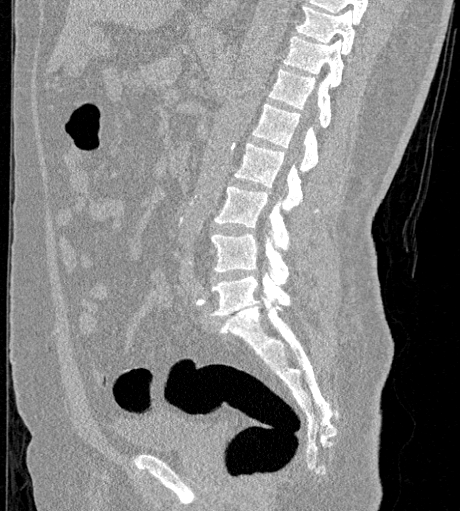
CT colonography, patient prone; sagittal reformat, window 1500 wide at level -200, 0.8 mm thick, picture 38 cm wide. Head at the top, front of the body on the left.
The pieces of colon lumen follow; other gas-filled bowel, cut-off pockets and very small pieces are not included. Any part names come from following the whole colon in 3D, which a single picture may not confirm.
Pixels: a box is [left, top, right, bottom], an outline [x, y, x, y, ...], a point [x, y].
The plane lies in the midline. The open lumen of the colon shows in 3 places.
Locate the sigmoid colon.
[113, 368, 151, 412], 2.9 cm wide, gas-filled, no fluid.
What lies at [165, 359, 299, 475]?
Rectum near the sigmoid colon, 3.6 cm wide, no fluid.
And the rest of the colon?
Transverse colon, [66, 104, 99, 149], 2.5 cm wide, gas only.